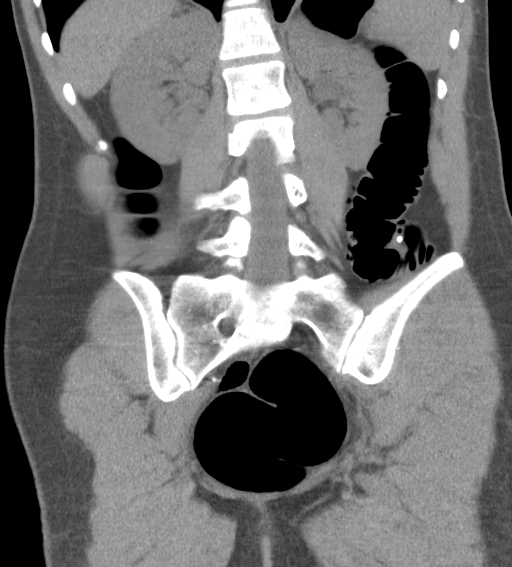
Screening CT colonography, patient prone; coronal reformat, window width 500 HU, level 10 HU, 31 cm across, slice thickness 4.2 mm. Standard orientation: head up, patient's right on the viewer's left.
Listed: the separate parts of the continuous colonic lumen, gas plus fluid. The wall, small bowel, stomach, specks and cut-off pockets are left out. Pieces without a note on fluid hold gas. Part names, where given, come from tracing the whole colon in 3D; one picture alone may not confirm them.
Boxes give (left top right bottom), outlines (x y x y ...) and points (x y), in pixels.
The open lumen of the colon shows in 4 places.
| Part | Side | Place | Width |
| --- | --- | --- | --- |
| ascending colon near the right colic (hepatic) flexure | on the patient's right | (120 145 158 187) | 1.9 cm |
| rectum near the sigmoid colon | near the midline | (196 352 344 490) | 5.0 cm |
| descending colon near the splenic flexure | on the patient's left | outline (403 64 413 65 424 83 425 163 421 172 415 173 418 184 413 185 410 199 402 201 399 214 379 217 383 223 393 225 380 245 382 251 396 253 391 272 364 276 355 268 353 249 360 240 355 229 349 227 349 216 357 197 369 199 359 191 362 181 377 179 369 164 376 151 388 143 383 139 386 121 413 115 392 107 391 92 397 81 389 78 388 71) | 2.6 cm |
| splenic flexure | on the patient's left | (379 52 400 64) | 0.7 cm |